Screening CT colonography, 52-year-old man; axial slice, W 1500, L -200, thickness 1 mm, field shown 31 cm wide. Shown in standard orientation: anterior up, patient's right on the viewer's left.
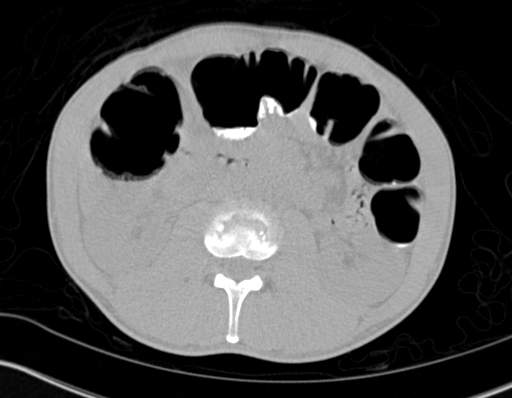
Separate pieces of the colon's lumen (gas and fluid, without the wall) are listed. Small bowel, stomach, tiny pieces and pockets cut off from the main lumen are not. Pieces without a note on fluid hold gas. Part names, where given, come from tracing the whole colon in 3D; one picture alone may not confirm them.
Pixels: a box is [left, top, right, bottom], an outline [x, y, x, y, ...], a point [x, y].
The fluid lies against the posterior wall of the bowel, so the patient is supine (face up).
Height: about 7 cm above the iliac crests. 6 separate pieces of colon lumen.
1. Ascending colon, on the patient's right: [91, 72, 181, 175]; 3.8 cm wide.
2. Transverse colon, near the midline: outline [266, 50, 282, 52, 290, 68, 294, 59, 301, 60, 304, 82, 310, 67, 315, 69, 306, 95, 287, 112, 273, 96, 275, 105, 269, 112, 266, 99, 271, 96, 263, 94, 258, 100, 256, 128, 250, 134, 240, 138, 217, 134, 204, 116, 194, 90, 195, 67, 215, 57, 242, 57, 248, 66, 250, 53, 257, 65]; 3.8 cm wide; fluid fills about 10%, contrast-tagged, about 650 HU, up to 8 mm deep, fluid at [266, 97, 275, 112] and [213, 126, 256, 138].
3. Transverse colon, on the patient's left: [311, 73, 378, 142]; 2.7 cm wide; gas, with bright residue at its wall.
4. Transverse colon, on the patient's left: [359, 135, 419, 181]; 2.6 cm wide.
5. Transverse colon, on the patient's left: [371, 122, 389, 136]; 0.5 cm wide.
6. Descending colon, on the patient's left: [371, 188, 418, 241]; 2.4 cm wide.
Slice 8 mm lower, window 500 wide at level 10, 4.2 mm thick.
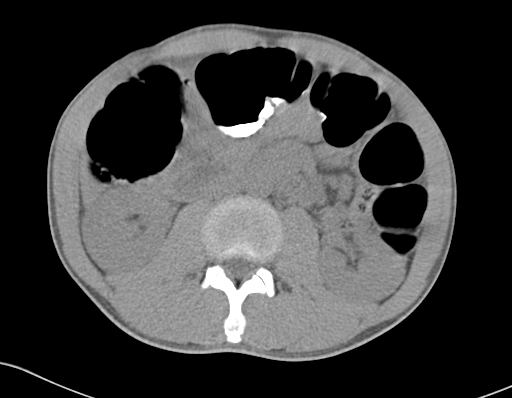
8 separate pieces of colon lumen.
1. Ascending colon, on the patient's right: [88, 86, 180, 177]; 4.3 cm wide.
2. Ascending colon, on the patient's right: [146, 74, 174, 94]; 0.8 cm wide.
3. Transverse colon, near the midline: outline [259, 49, 282, 50, 292, 55, 289, 94, 299, 66, 306, 66, 310, 73, 305, 86, 292, 97, 283, 96, 283, 100, 277, 101, 277, 94, 267, 92, 255, 117, 257, 129, 248, 135, 234, 135, 217, 126, 198, 82, 197, 69, 208, 59, 227, 61, 236, 53]; 3.6 cm wide; fluid fills about 5%, tagged (960 HU), up to 9 mm deep, fluid at [217, 121, 258, 135].
4. Transverse colon, on the patient's left: [311, 77, 325, 103]; 0.6 cm wide.
5. Transverse colon, on the patient's left: [322, 75, 388, 144]; 2.7 cm wide.
6. Transverse colon, on the patient's left: [361, 126, 421, 182]; 3.1 cm wide.
7. Descending colon, on the patient's left: [375, 187, 424, 223]; 2.2 cm wide.
8. Descending colon, on the patient's left: [389, 237, 412, 247]; 0.6 cm wide.
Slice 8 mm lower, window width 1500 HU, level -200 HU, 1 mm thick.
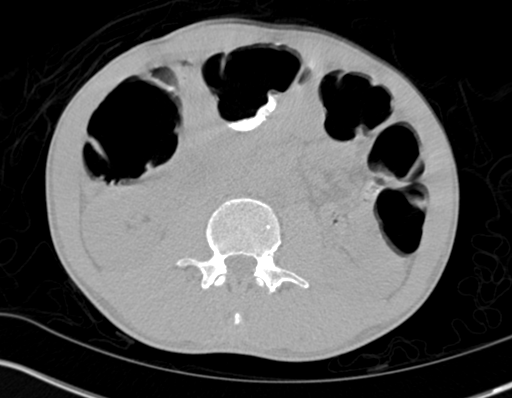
The open lumen of the colon shows in 5 places.
1. Ascending colon, on the patient's right: [84, 77, 179, 182]; 4.8 cm wide.
2. Transverse colon, near the midline: outline [246, 47, 287, 51, 297, 58, 299, 67, 283, 91, 267, 90, 266, 102, 254, 113, 256, 125, 238, 130, 223, 121, 218, 107, 219, 91, 207, 83, 203, 68, 208, 59, 221, 54, 218, 73, 222, 77, 230, 53]; 3.0 cm wide; about 5% fluid, tagged bright, near 920 HU, up to 10 mm deep, fluid at [223, 115, 256, 130].
3. Transverse colon, on the patient's left: [320, 74, 390, 140]; 2.8 cm wide.
4. Transverse colon, on the patient's left: [368, 125, 418, 177]; 2.6 cm wide.
5. Descending colon, on the patient's left: [376, 189, 424, 252]; 2.4 cm wide.